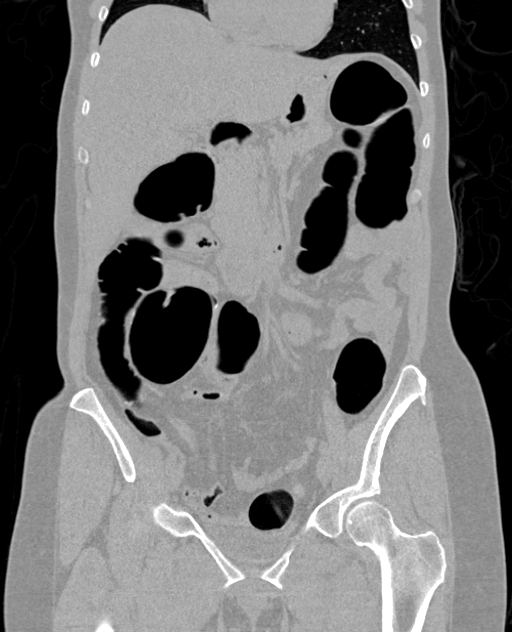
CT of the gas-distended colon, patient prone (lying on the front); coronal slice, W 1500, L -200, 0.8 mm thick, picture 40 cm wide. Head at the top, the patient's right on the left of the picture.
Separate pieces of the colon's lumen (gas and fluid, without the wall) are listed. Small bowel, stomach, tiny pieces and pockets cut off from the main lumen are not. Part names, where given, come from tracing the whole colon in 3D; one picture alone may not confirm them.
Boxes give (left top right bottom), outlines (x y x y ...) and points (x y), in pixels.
The open lumen of the colon shows in 11 places.
| Part | Side | Place | Width | Content |
| --- | --- | --- | --- | --- |
| transverse colon | on the patient's right | outline (133 239 145 241 158 250 158 256 152 254 150 258 160 264 161 276 150 289 137 287 135 290 140 294 124 313 122 356 139 381 135 395 129 398 109 378 101 361 98 337 107 321 104 313 107 307 103 304 108 294 99 285 104 281 99 278 99 270 108 255 114 250 120 253 118 247 126 246) | 3.2 cm | gas only |
| ascending colon near the cecum | on the patient's right | (130 287 211 383) | 5.4 cm | gas-filled, no fluid |
| transverse colon running into the right colic (hepatic) flexure | on the patient's right | (134 153 213 221) | 4.0 cm | no fluid |
| transverse colon | on the patient's right | (167 233 181 244) | 0.9 cm | filled with gas |
| cecum | near the midline | (218 301 259 373) | 3.1 cm | gas-filled, no fluid |
| sigmoid colon | near the midline | outline (282 492 286 493 286 496 287 497 288 496 290 497 291 499 291 503 290 503 291 502 289 500 284 497 281 499 280 498 278 499 274 499 273 498 270 500 270 502 269 503 272 505 272 507 275 513 278 516 280 520 281 521 283 520 282 522 283 523 281 524 280 527 271 528 270 529 260 529 257 527 255 527 250 520 250 517 249 516 249 510 252 503 256 499 256 498 263 494 266 494 269 496 270 495 273 497 274 499 275 499 278 497 277 496 275 496 276 495 274 493 273 494 274 493 281 493) | 2.0 cm | no fluid |
| transverse colon | on the patient's left | outline (343 152 350 153 356 164 346 194 344 237 326 266 308 272 298 265 297 259 302 251 308 250 301 245 303 230 308 227 306 213 325 187 333 186 324 180 324 169 329 158) | 3.1 cm | filled with gas |
| left colic (splenic) flexure | on the patient's left | (331 61 406 124) | 4.4 cm | gas only |
| sigmoid-descending junction | on the patient's left | (333 339 385 413) | 3.7 cm | filled with gas |
| transverse colon near the left colic (splenic) flexure | on the patient's left | (344 130 359 147) | 1.1 cm | gas only |
| descending colon near the left colic (splenic) flexure | on the patient's left | (356 109 414 226) | 3.8 cm | gas only |